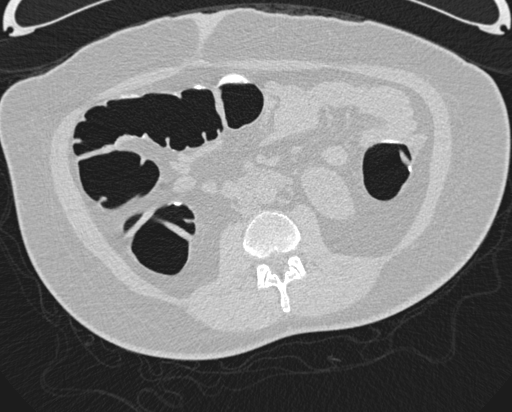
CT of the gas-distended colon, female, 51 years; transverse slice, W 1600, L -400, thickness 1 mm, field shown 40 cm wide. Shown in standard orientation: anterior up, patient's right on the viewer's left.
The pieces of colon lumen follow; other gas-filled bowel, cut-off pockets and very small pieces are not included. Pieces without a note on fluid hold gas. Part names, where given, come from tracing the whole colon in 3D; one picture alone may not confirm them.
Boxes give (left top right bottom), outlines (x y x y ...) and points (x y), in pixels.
Patient prone: fluid settles along the front wall.
Height: about 6 cm above the top of the iliac crests. The open lumen of the colon shows in 7 places.
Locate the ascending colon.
On the patient's right, (124 215 140 229), 0.5 cm wide; on the patient's right, (132 219 187 274), 3.3 cm wide; on the patient's right, outline (171 205 175 207 179 207 182 205 185 206 191 212 193 217 183 217 181 219 187 224 193 224 194 230 192 233 176 223 155 216 154 214 158 209 168 207), 1.2 cm wide.
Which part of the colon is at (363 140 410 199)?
Descending colon, 3.2 cm wide, a little fluid, contrast-tagged, about 300 HU, up to 4 mm deep, fluid at (391 140 401 144).
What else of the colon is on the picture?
Transverse colon, on the patient's right, outline (196 85 212 95 222 127 215 130 214 138 207 139 203 130 203 142 199 145 187 144 176 149 171 147 169 136 164 138 163 146 145 131 140 136 123 133 112 143 75 153 74 144 83 141 74 137 76 126 87 120 85 114 92 108 147 94 181 99 182 92 193 90), 3.4 cm wide, a little fluid, tagged (480 HU), up to 4 mm deep, fluid at (194 85 204 89).
Transverse colon near the hepatic flexure, on the patient's right, (79 151 158 207), 3.7 cm wide.
Transverse colon, on the patient's right, (219 75 262 127), 3.0 cm wide, fluid fills about 15%, contrast-tagged, about 540 HU, up to 9 mm deep, fluid at (219 75 249 86).